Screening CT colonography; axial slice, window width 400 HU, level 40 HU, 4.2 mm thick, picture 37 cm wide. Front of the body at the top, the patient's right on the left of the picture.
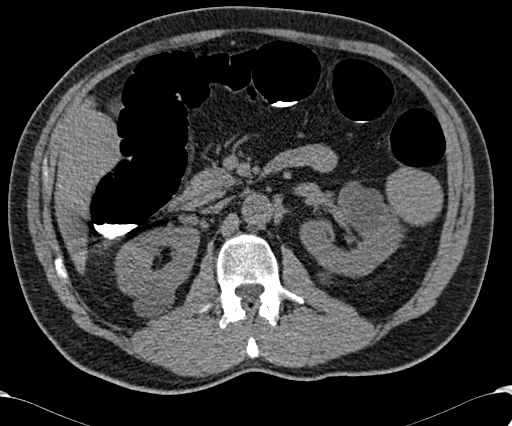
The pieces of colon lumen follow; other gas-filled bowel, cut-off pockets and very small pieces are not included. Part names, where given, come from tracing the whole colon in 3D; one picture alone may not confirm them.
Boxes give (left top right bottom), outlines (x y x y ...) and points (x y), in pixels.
The fluid lies against the posterior wall of the bowel, so the patient is supine (lying on the back).
Height: about 9 cm above the iliac crests. Colon lumen: 4 pieces.
| Part | Side | Place | Width | Content |
| --- | --- | --- | --- | --- |
| transverse colon running into the right colic (hepatic) flexure | on the patient's right | outline (174 53 193 56 204 65 208 76 207 92 198 103 189 104 179 90 172 94 186 120 183 172 176 189 153 212 139 222 135 220 136 226 125 233 107 236 95 227 92 207 103 180 108 176 114 180 118 165 123 161 130 164 135 156 121 149 127 138 119 131 122 111 127 108 126 85 143 61 163 54 173 60) | 4.4 cm | fluid fills about 5%, contrast-tagged, about 1400 HU, up to 12 mm deep, fluid at (95 221 136 237) |
| transverse colon | on the patient's left | (253 42 318 106) | 4.2 cm | fluid fills about 5%, tagged (1080 HU), up to 6 mm deep, fluid at (273 99 296 106) |
| transverse colon | on the patient's left | (334 61 391 119) | 3.9 cm | gas only |
| descending colon | on the patient's left | (392 110 443 165) | 3.5 cm | no fluid |